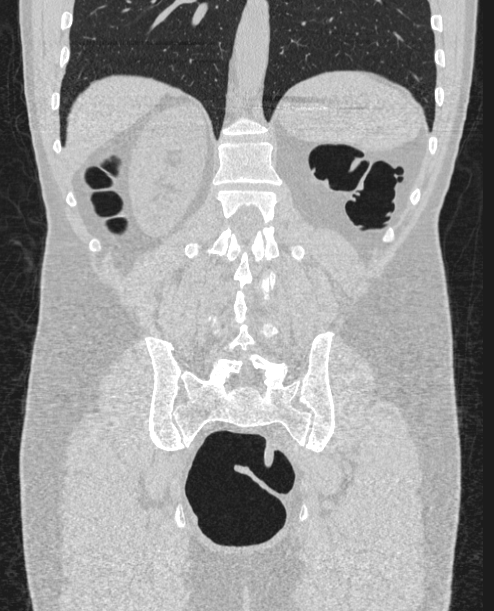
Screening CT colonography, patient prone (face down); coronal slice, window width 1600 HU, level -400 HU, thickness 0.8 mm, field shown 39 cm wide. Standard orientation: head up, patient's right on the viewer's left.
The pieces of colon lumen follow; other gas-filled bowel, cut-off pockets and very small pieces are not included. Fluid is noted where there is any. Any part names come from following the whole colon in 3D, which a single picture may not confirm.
Boxes give (left top right bottom), outlines (x y x y ...) and points (x y), in pixels.
Colon lumen: 7 pieces.
1. Colon, on the patient's right: (86 167 110 187); 1.4 cm wide.
2. Colon, on the patient's right: (92 191 121 216); 1.9 cm wide.
3. Colon, on the patient's right: (103 162 116 174); 0.7 cm wide.
4. Colon, on the patient's right: (107 218 125 232); 1.1 cm wide.
5. Colon, near the midline: (185 431 294 546); 5.5 cm wide.
6. Colon, on the patient's left: (309 145 368 189); 2.6 cm wide.
7. Colon, on the patient's left: outline (377 162 383 162 393 169 401 168 401 173 394 172 392 175 395 179 402 178 400 181 397 180 392 188 394 194 390 202 393 204 393 209 385 213 384 216 388 219 382 223 384 225 363 228 363 224 355 224 350 218 346 211 346 204 349 201 354 203 356 201 353 194 360 196 359 191 364 189 364 181); 2.5 cm wide.